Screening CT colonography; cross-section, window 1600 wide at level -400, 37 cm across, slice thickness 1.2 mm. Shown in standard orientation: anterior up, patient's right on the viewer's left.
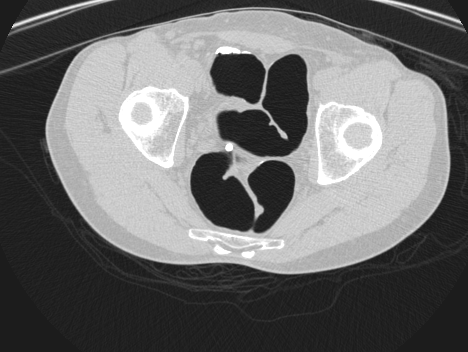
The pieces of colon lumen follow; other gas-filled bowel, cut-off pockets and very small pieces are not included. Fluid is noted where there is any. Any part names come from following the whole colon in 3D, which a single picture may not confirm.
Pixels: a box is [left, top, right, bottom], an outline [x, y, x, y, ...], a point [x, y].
Patient prone (face down): fluid settles along the front wall.
Height: about 12 cm below the top of the iliac crests. 3 separate pieces of colon lumen.
1. Stretch from the rectum to the sigmoid colon, across the midline: [191, 153, 294, 231]; 3.6 cm wide.
2. Cecum, near the midline: [211, 47, 264, 102]; 3.6 cm wide; 10% of it is fluid, tagged bright, near 1230 HU, up to 8 mm deep, fluid at [215, 47, 246, 56].
3. Sigmoid colon, on the patient's left: outline [288, 55, 299, 56, 305, 65, 306, 126, 297, 146, 284, 155, 258, 155, 223, 138, 218, 123, 221, 113, 259, 110, 268, 117, 267, 124, 282, 139, 288, 139, 262, 103, 270, 68]; 3.3 cm wide.
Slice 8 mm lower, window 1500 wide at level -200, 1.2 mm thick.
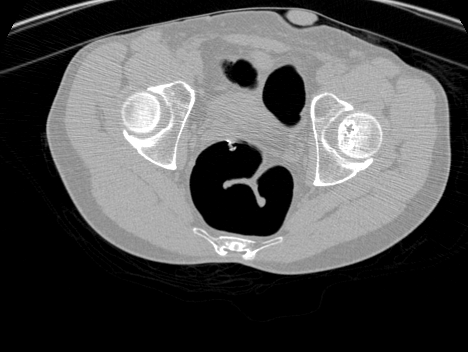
3 separate pieces of colon lumen.
1. Rectum near the sigmoid colon, across the midline: [190, 141, 292, 235]; 3.5 cm wide.
2. Cecum, near the midline: [225, 60, 256, 86]; 1.6 cm wide.
3. Sigmoid colon, on the patient's left: [263, 66, 304, 124]; 3.2 cm wide.
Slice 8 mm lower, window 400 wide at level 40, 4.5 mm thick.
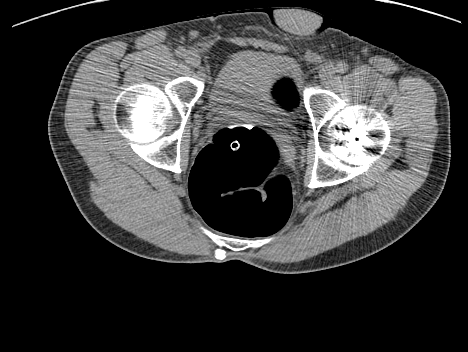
2 separate pieces of colon lumen.
1. Rectum near the sigmoid colon, across the midline: [189, 125, 291, 235]; 4.4 cm wide; a little fluid, tagged (450 HU), up to 5 mm deep, fluid at [229, 125, 252, 130].
2. Sigmoid colon, on the patient's left: [278, 84, 295, 103]; 1.1 cm wide.